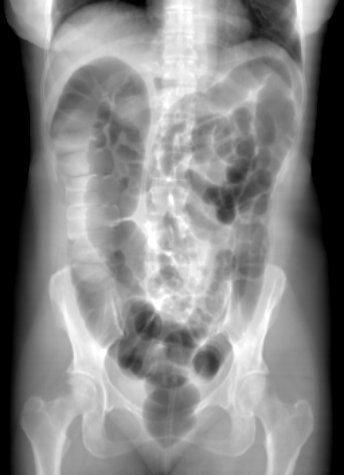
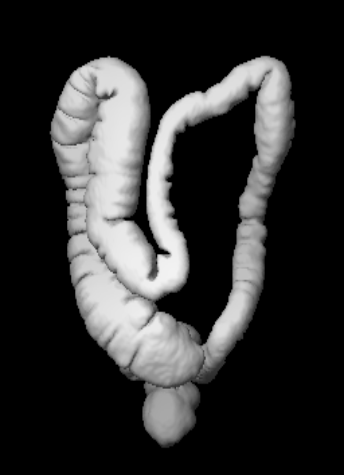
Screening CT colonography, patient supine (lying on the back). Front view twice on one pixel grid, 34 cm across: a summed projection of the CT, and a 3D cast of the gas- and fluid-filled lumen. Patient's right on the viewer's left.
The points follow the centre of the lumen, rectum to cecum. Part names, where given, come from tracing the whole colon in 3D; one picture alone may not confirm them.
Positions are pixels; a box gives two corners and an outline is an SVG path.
Rectum: (x=172, y=437), (x=157, y=409), (x=166, y=385), (x=166, y=370).
Rectosigmoid region: (x=166, y=370), (x=182, y=343), (x=179, y=331).
Sigmoid colon: (x=179, y=331), (x=151, y=321), (x=148, y=309), (x=137, y=338), (x=129, y=366), (x=143, y=362), (x=183, y=362), (x=209, y=367), (x=209, y=362), (x=221, y=342).
Sigmoid-descending junction: (x=221, y=342), (x=240, y=310), (x=248, y=282), (x=248, y=265).
Descending colon: (x=248, y=265), (x=255, y=228), (x=258, y=190), (x=270, y=158), (x=274, y=121), (x=276, y=82).
Left colic (splenic) flexure: (x=276, y=82), (x=248, y=74), (x=228, y=93).
Transverse colon: (x=228, y=93), (x=191, y=109), (x=166, y=137), (x=158, y=175), (x=159, y=215), (x=178, y=250), (x=165, y=284), (x=137, y=270), (x=116, y=241), (x=107, y=206), (x=118, y=169), (x=122, y=130), (x=131, y=102).
Hepatic flexure: (x=131, y=102), (x=108, y=75), (x=82, y=98).
Ascending colon: (x=82, y=98), (x=76, y=135), (x=77, y=158), (x=88, y=196), (x=93, y=236), (x=93, y=274), (x=104, y=289), (x=107, y=297).
Cecum-ascending junction: (x=107, y=297), (x=126, y=327).
Cecum: (x=126, y=327), (x=158, y=349), (x=164, y=352).
The colon measures 180 cm along its middle. It holds 1,830 mL of gas and 260 mL of fluid. Most fluid lies in the ascending colon (200 mL). Widest in the cecum-ascending junction, 5.7 cm. Above the top of the iliac crests, the splenic flexure rises 19 cm and the hepatic flexure 19 cm. The transverse colon dips 3 cm below the top of the iliac crests.